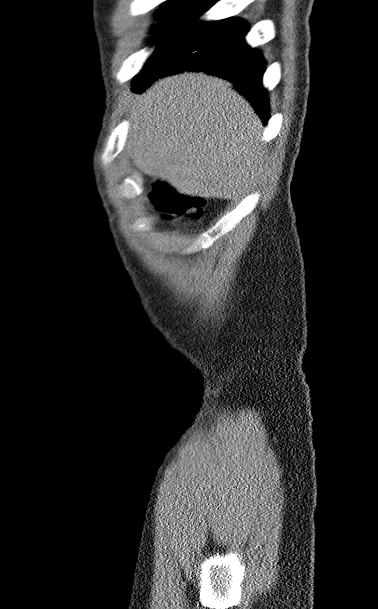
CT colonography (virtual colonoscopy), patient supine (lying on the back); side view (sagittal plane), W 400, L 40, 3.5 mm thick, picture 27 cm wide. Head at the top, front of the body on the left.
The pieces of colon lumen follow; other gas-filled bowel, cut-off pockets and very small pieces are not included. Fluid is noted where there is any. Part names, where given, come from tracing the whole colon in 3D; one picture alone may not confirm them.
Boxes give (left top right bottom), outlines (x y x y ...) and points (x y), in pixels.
The plane lies 13 cm right of the midline. Colon lumen: one piece.
1. Right colic (hepatic) flexure running into the ascending colon: outline (161 187 166 188 175 196 179 196 180 204 182 206 172 211 160 206 152 197 152 193); 1.2 cm wide.